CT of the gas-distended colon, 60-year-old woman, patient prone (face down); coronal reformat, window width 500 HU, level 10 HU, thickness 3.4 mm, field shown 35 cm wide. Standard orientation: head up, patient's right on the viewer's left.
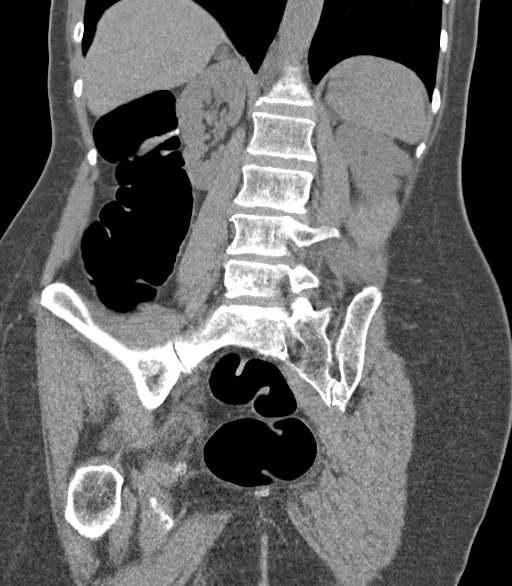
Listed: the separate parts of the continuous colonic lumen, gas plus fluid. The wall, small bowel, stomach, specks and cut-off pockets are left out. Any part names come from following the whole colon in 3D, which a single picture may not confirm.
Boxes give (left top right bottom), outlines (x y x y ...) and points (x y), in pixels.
The open lumen of the colon shows in 5 places.
1. Colonic loop, on the patient's right: outline (175 152 182 160 178 167 188 181 191 205 170 272 161 283 143 276 129 281 153 291 145 300 126 300 128 303 122 308 107 303 88 270 84 237 97 222 106 239 112 239 111 228 101 219 103 209 111 202 124 213 132 212 130 206 117 198 120 188 133 186 130 181 120 183 119 166 127 161 133 164 152 153 164 159); 4.4 cm wide; no fluid.
2. Colonic loop, on the patient's right: outline (162 91 168 92 173 98 176 124 169 124 155 134 144 137 127 155 112 159 103 156 94 135 99 120 121 106 132 105 135 101); 2.9 cm wide; gas-filled, no fluid.
3. Colonic loop, on the patient's right: (159 138 178 148); 0.7 cm wide; gas-filled, no fluid.
4. Colonic loop, across the midline: (205 420 314 484); 3.9 cm wide; gas only.
5. Colonic loop, near the midline: outline (226 358 236 359 237 364 233 371 236 378 241 376 252 360 275 367 294 400 292 412 268 415 257 410 256 402 260 398 267 398 271 392 272 386 269 383 260 385 246 400 226 401 216 396 212 388 212 377 218 365); 1.8 cm wide; gas only.